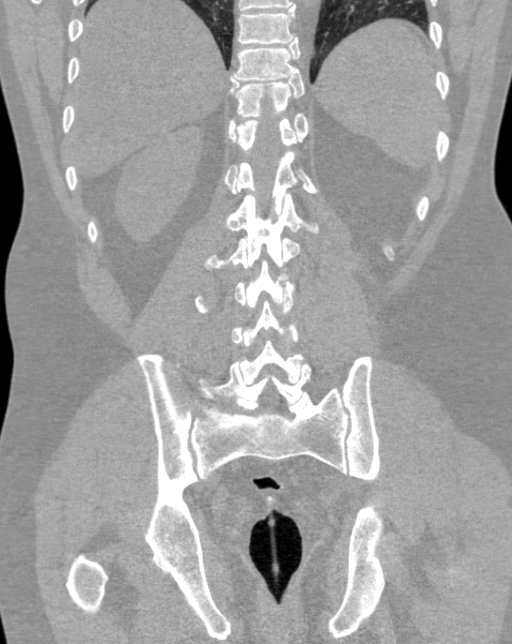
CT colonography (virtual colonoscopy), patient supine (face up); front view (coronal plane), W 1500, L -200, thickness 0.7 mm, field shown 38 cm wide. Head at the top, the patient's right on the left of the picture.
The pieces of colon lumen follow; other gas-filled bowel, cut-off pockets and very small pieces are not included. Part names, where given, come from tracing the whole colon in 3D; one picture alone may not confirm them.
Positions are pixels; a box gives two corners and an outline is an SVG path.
The open lumen of the colon shows in 3 places.
1. Rectum, near the midline: outline M266 520L269 531L268 538L271 556V559L269 560L271 561L269 565V572L271 573V577L273 579L272 586L275 588L274 592L270 587V584L267 582L268 580L258 569L253 556L251 555L252 531L257 523Z; 1.4 cm wide; no fluid.
2. Upper rectum or lowest sigmoid colon, near the midline: x1=254 y1=478 x2=278 y2=488; 0.7 cm wide; filled with gas.
3. Rectum: outline M274 513L280 514L277 516L278 518L285 516L290 519L296 527L297 535L300 538V549L297 550L300 551L298 564L289 575L278 601L274 594L280 592L277 588L280 584L278 582L280 581L279 575L282 572L278 560L275 537L278 518Z; 1.8 cm wide; no fluid.